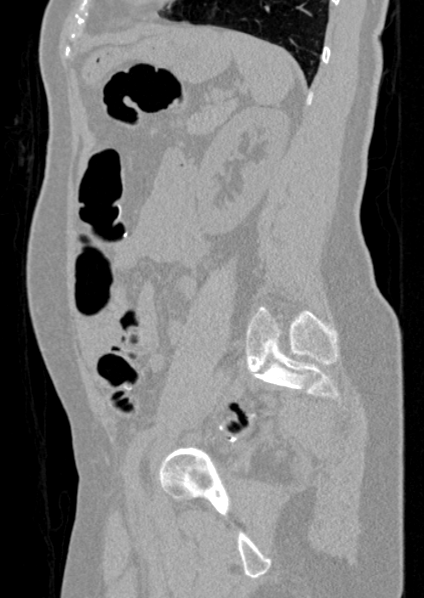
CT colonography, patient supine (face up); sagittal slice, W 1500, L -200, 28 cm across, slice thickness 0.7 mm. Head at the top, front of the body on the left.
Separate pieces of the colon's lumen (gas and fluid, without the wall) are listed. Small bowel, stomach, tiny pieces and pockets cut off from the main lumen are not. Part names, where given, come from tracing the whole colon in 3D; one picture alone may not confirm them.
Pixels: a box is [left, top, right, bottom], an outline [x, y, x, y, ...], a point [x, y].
The plane lies 5 cm left of the midline. 5 separate pieces of colon lumen.
Transverse colon at [76, 247, 111, 314]: 2.3 cm wide, no fluid. Transverse colon at [79, 150, 123, 240]: 2.6 cm wide, filled with gas. Sigmoid colon at outline [109, 354, 121, 357, 133, 369, 136, 376, 132, 382, 128, 379, 125, 379, 115, 386, 109, 379, 101, 375, 98, 370, 99, 360, 101, 357]: 1.6 cm wide, gas-filled, no fluid. Left colic (splenic) flexure at outline [137, 64, 148, 64, 156, 73, 159, 69, 167, 70, 179, 84, 180, 95, 174, 97, 166, 107, 145, 111, 126, 94, 121, 101, 133, 109, 136, 118, 133, 122, 123, 121, 108, 112, 104, 89, 113, 75, 128, 73]: 2.5 cm wide, gas only. Sigmoid colon at [230, 404, 246, 424]: 0.4 cm wide, gas-filled, no fluid.